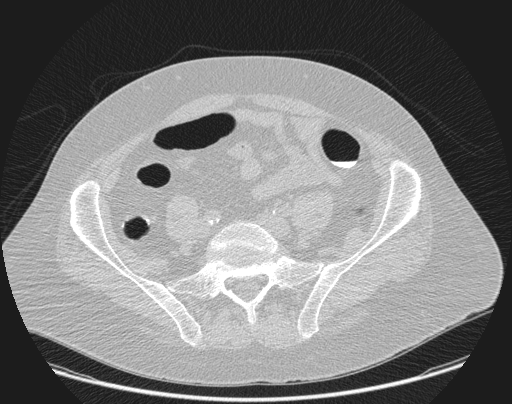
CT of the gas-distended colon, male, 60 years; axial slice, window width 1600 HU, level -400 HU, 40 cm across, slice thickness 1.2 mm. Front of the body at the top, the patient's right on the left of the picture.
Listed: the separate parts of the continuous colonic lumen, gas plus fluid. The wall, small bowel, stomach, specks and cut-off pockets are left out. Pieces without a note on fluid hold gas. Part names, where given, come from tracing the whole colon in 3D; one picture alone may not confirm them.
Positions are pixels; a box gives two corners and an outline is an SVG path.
The fluid lies against the back wall of the bowel, so the patient is supine (lying on the back).
Height: about 4 cm below the top of the iliac crests. Colon lumen: 2 pieces.
1. Upper cecum or lowest ascending colon, on the patient's right: x1=125 y1=218 x2=147 y2=238; 1.4 cm wide.
2. Sigmoid colon, on the patient's left: x1=322 y1=130 x2=359 y2=167; 2.4 cm wide; fluid fills about 15%, tagged (1530 HU), up to 6 mm deep, fluid at x1=332 y1=160 x2=355 y2=167.
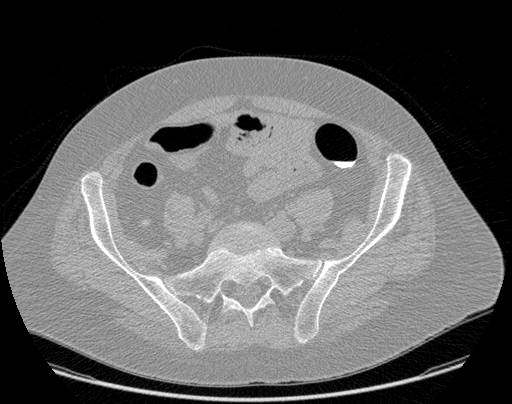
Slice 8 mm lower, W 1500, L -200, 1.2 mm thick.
One piece of colon lumen.
1. Sigmoid colon, on the patient's left: x1=316 y1=124 x2=356 y2=167; 2.6 cm wide; about 10% fluid, contrast-tagged, about 1570 HU, up to 6 mm deep, fluid at x1=333 y1=160 x2=354 y2=167.
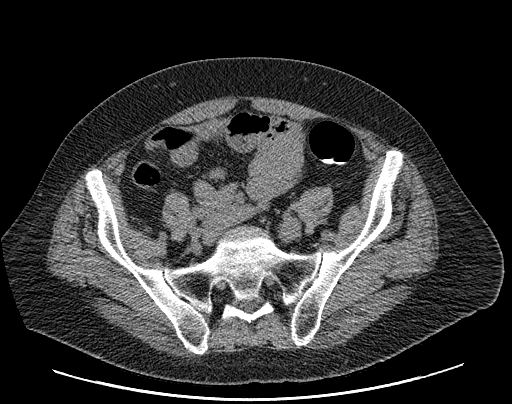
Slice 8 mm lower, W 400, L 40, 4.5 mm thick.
Colon lumen: one piece.
1. Sigmoid colon, on the patient's left: x1=310 y1=122 x2=352 y2=163; 2.5 cm wide; under 5% fluid, contrast-tagged, about 860 HU, up to 5 mm deep, fluid at x1=322 y1=156 x2=331 y2=162.